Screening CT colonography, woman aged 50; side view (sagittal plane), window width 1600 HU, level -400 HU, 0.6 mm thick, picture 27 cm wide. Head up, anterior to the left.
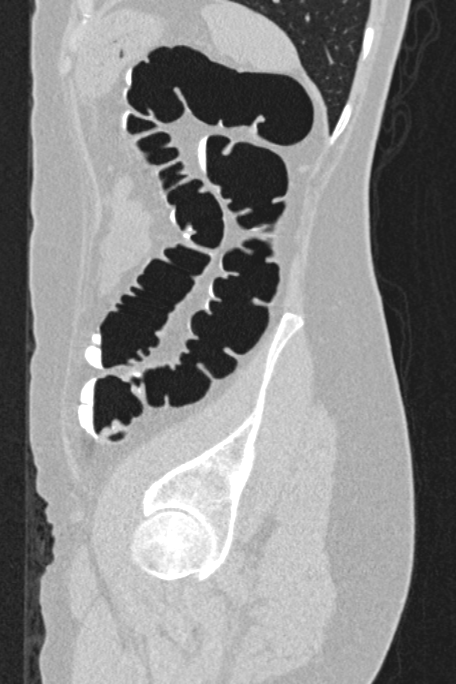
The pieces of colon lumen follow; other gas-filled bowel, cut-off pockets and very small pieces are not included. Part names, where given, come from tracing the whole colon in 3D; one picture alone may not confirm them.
Positions are pixels; a box gives two corners and an outline is an SVG path.
Patient prone (face down): fluid settles along the anterior wall.
The plane lies 9 cm left of the midline. 9 separate pieces of colon lumen.
Sigmoid colon at outline M108 375L129 384V391L139 401L141 411L137 415H132L128 424L114 417L109 425L102 426L93 436L80 422L82 392L93 378L97 381Z: 2.4 cm wide, about 30% fluid, tagged bright, near 1100 HU, up to 11 mm deep, fluid at x1=79 y1=380 x2=96 y2=436. Transverse colon at outline M178 244L207 255L209 260L200 273L189 276L193 281L191 287L173 304L161 327L154 330L155 346L147 347L148 354L140 347L135 351L140 359L130 357L125 364L102 368L91 364L86 351L93 334L101 331L111 311L118 312L117 304L124 303L122 296L137 295L132 287L143 290L138 277L153 259L172 262L165 250Z: 2.6 cm wide, fluid fills about 5%, tagged (1010 HU), up to 11 mm deep, fluid at x1=86 y1=330 x2=103 y2=368. Descending colon running into the left colic (splenic) flexure at outline M163 46H186L239 74L288 76L302 87L311 102L310 129L301 140L277 144L258 133V124L266 121L262 114L249 125L225 126L221 118L214 125L207 123L194 114L176 85L172 90L183 108L177 118L163 122L149 107L147 114H143L129 103L132 85L127 84L126 75L141 61L149 63L150 53Z: 3.2 cm wide, a little fluid, contrast-tagged, about 690 HU, up to 4 mm deep, fluid at x1=126 y1=70 x2=132 y2=85. Left colic (splenic) flexure running into the transverse colon at x1=128 y1=115 x2=154 y2=133: 0.8 cm wide, gas only. Transverse colon near the left colic (splenic) flexure at outline M158 132H164L169 137V141L165 142L161 146L164 149L167 147H174L176 149L177 155L172 159L164 161L163 163L156 164L151 163L147 159L149 153L143 151L140 148L138 142L141 139L149 137L150 135L157 134Z: 1.0 cm wide, gas-filled, no fluid. Descending colon near the sigmoid colon at outline M253 239L267 244L271 253L264 261L278 268L269 301L250 299L267 310L263 331L244 353L222 348L235 360L222 377L195 363L209 380L200 398L175 406L165 394L162 404H150L146 371L166 366L173 371L182 364V354L190 353L187 341L199 339L192 318L198 311L211 315L210 302L222 301L214 281L229 278L219 269L224 255L235 248L251 255L243 244Z: 2.9 cm wide, gas-filled; some tagged residue lies along the wall. Transverse colon at x1=160 y1=162 x2=184 y2=187: 0.8 cm wide, no fluid. Transverse colon at outline M192 180H199L202 183L197 188V192L211 194L221 212L222 235L218 245L214 247L195 242L191 238L197 232L193 225L187 222L181 228L177 218L174 222L171 217L173 210L176 211V205L168 201V194Z: 2.0 cm wide, a trace of fluid. Descending colon at outline M217 135L229 141L221 149L222 156H228L236 143H248L269 150L283 162L285 193L270 201L273 205L282 202L284 207L274 222L242 226L237 218L253 210L229 208L232 199L222 196V187L212 182L208 171L201 167L200 142Z: 3.5 cm wide, 5% of it is fluid, tagged (870 HU), up to 6 mm deep, fluid at x1=198 y1=138 x2=207 y2=172.